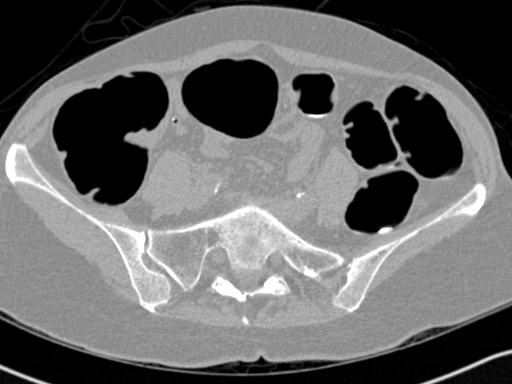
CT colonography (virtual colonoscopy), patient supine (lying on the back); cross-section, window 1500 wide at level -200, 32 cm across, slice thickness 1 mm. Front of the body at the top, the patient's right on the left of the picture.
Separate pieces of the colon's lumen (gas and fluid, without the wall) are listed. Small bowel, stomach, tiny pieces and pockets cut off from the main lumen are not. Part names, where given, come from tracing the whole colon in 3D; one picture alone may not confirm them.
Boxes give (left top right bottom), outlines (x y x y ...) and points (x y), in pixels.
Height: about 3 cm below the iliac crests. The open lumen of the colon shows in 6 places.
Colonic loop, on the patient's right, at (53 72 167 203): 4.2 cm wide, gas only. Colonic loop, near the midline, at (182 59 277 137): 4.5 cm wide, gas-filled, no fluid. Colonic loop, on the patient's left, at (293 74 333 113): 1.8 cm wide, gas-filled; some tagged residue lies along the wall. Colonic loop, on the patient's left, at (344 102 396 167): 2.5 cm wide, gas only. Colonic loop, on the patient's left, at (346 171 417 232): 2.8 cm wide, gas-filled, no fluid. Colonic loop, on the patient's left, at outline (403 86 417 92 413 98 416 101 428 94 444 110 461 148 461 160 454 169 429 177 408 162 412 155 408 150 402 150 393 130 400 123 399 118 396 115 389 118 386 114 388 98): 3.1 cm wide, filled with gas.